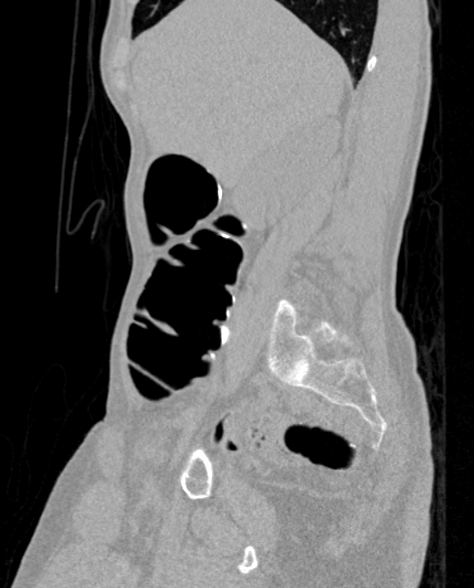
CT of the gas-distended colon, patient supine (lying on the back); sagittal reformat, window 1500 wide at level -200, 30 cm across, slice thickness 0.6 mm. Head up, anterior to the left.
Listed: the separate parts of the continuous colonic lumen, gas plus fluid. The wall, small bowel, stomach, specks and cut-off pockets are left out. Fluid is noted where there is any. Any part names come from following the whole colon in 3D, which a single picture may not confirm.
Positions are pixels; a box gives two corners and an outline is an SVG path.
The plane lies 6 cm right of the midline. 5 separate pieces of colon lumen.
Ascending colon near the cecum at outline M202 229L236 243L241 259L234 282L223 284L233 297L225 307L228 314L211 322L227 329L225 341L200 356L208 364L205 374L175 388L129 358V329L131 324L148 327L135 319L136 315L161 332L179 335L170 324L152 317L145 306L139 308L137 304L158 260L183 266L169 251L176 245L199 250L192 238Z: 4.0 cm wide, a little fluid, tagged (1280 HU), up to 6 mm deep, fluid at x1=219 y1=327 x2=227 y2=342. Cecum at outline M130 366L137 372L145 375L153 382L158 384L160 387L165 389L168 392V394L161 396L158 399H151L150 397L143 395L134 382L130 371Z: 1.0 cm wide. Transverse colon running into the right colic (hepatic) flexure at x1=144 y1=155 x2=217 y2=244: 4.1 cm wide, gas, with bright residue at its wall. Ascending colon near the right colic (hepatic) flexure at x1=214 y1=216 x2=243 y2=235: 1.0 cm wide. Sigmoid colon at outline M298 425L309 429L318 428L342 438L351 452L347 464L344 467L332 468L321 463H314L301 452L291 450L286 444L285 436L288 429Z: 2.0 cm wide.